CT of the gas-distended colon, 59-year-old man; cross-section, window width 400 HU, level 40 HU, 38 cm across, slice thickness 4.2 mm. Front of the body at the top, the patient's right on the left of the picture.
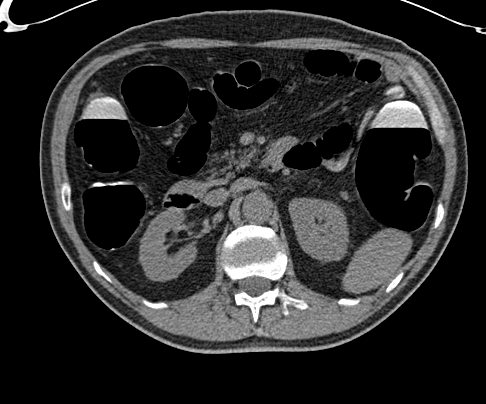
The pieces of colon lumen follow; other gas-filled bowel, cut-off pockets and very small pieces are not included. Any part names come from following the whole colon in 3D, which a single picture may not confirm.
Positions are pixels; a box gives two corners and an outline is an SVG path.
Patient prone: fluid settles along the front wall.
The slice lies about 10 cm above the top of the iliac crests. 4 separate pieces of colon lumen.
Loop of colon, on the patient's right, at x1=80 y1=95 x2=137 y2=170: 3.7 cm wide, about 30% fluid, near 130 HU, up to 22 mm deep, fluid at x1=80 y1=95 x2=126 y2=122. Loop of colon, on the patient's right, at x1=84 y1=186 x2=144 y2=247: 3.7 cm wide, gas, with bright residue at its wall. Loop of colon, on the patient's right, at x1=123 y1=67 x2=186 y2=125: 4.4 cm wide, gas only. Loop of colon, on the patient's left, at x1=356 y1=101 x2=430 y2=229: 4.3 cm wide, 20% of it is fluid, near 170 HU, up to 24 mm deep, fluid at x1=369 y1=101 x2=428 y2=131.